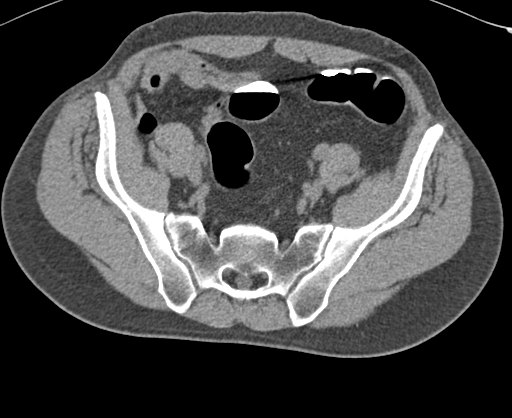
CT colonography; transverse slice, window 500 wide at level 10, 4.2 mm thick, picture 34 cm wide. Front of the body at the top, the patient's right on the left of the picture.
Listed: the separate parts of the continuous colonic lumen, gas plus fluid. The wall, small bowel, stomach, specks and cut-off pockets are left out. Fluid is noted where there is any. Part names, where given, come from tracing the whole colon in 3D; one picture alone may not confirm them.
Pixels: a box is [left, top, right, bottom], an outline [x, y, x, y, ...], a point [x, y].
Patient prone (face down): fluid settles along the anterior wall.
Level: about 6 cm below the iliac crests. The open lumen of the colon shows in 3 places.
Sigmoid colon near the rectum, near the midline, at [208, 123, 251, 183]: 2.5 cm wide. Sigmoid colon, near the midline, at [231, 82, 277, 118]: 2.3 cm wide, about 25% fluid, tagged (1040 HU), up to 9 mm deep, fluid at [234, 82, 276, 94]. Sigmoid colon, on the patient's left, at outline [356, 69, 369, 70, 374, 77, 368, 90, 370, 96, 383, 81, 390, 81, 400, 89, 402, 104, 394, 119, 378, 120, 349, 97, 341, 100, 321, 99, 310, 94, 310, 88, 324, 71]: 2.1 cm wide, about 10% fluid, contrast-tagged, about 840 HU, up to 6 mm deep, fluid at [322, 69, 370, 77].